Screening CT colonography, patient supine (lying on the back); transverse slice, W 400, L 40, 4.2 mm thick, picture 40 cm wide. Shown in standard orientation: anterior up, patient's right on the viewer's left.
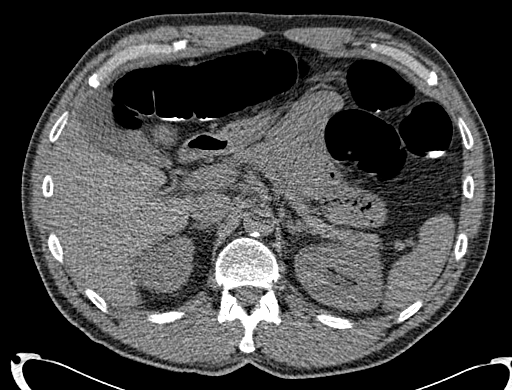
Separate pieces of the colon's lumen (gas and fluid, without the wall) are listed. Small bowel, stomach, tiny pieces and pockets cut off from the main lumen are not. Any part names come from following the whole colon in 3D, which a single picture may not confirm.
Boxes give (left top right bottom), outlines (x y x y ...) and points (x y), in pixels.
Height: about 12 cm above the iliac crests. Colon lumen: 5 pieces.
| Part | Side | Place | Width | Content |
| --- | --- | --- | --- | --- |
| transverse colon near the hepatic flexure | across the midline | outline (256 52 266 61 270 52 288 55 295 66 290 85 281 90 272 88 265 98 208 119 202 114 198 116 192 101 189 116 164 119 157 112 152 74 149 113 128 104 115 91 116 84 135 71 151 74 161 67 190 69) | 4.1 cm | under 5% fluid, contrast-tagged, about 490 HU, up to 4 mm deep, fluid at (164 116 181 120) |
| hepatic flexure | on the patient's right | (116 110 137 125) | 0.7 cm | filled with gas |
| descending colon | on the patient's left | outline (347 111 363 112 393 129 398 140 396 152 403 158 389 175 362 167 360 163 363 161 356 155 355 148 337 154 344 158 336 158 331 152 326 136 328 124 336 115) | 3.3 cm | gas only |
| transverse colon | on the patient's left | (349 62 410 109) | 3.4 cm | no fluid |
| transverse colon | on the patient's left | (401 103 450 156) | 3.3 cm | about 5% fluid, tagged (640 HU), up to 6 mm deep, fluid at (428 149 444 156) |